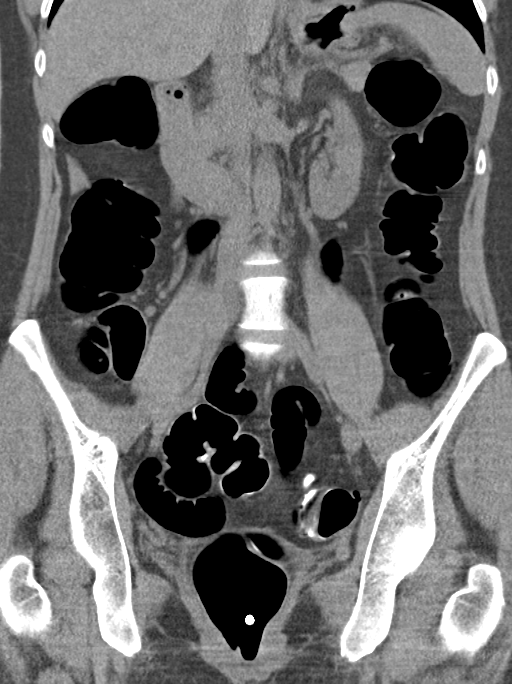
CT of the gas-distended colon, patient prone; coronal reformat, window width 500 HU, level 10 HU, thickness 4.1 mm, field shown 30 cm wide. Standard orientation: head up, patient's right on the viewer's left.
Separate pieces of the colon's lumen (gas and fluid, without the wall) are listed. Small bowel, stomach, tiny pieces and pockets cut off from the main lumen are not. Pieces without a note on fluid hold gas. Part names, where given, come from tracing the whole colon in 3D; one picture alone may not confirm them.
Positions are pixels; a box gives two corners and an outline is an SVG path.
12 separate pieces of colon lumen.
Ascending colon, on the patient's right, at x1=61 y1=182 x2=157 y2=291: 3.9 cm wide. Hepatic flexure, on the patient's right, at x1=63 y1=78 x2=154 y2=144: 2.9 cm wide. Cecum near the ascending colon, on the patient's right, at x1=67 y1=288 x2=94 y2=308: 0.9 cm wide. Cecum, on the patient's right, at x1=88 y1=347 x2=106 y2=370: 0.5 cm wide. Sigmoid colon, on the patient's right, at outline M200 405L235 423L232 442L242 436L254 441V456L265 461L267 468L265 480L258 488L238 495L227 492L223 482L239 469L245 457L237 456L218 471L213 457L219 446L210 439L200 442L202 452L194 456L206 474L203 488L184 493L173 484L170 478L173 466L165 442L178 419L187 414L191 418Z: 1.9 cm wide, gas-filled; some tagged residue lies along the wall. Rectum, near the midline, at outline M233 539H238L253 556L279 569L285 579L280 604L263 625L251 658L244 656L239 643L232 646L214 622L195 581V568L202 554L217 543Z: 4.4 cm wide, gas, with bright residue at its wall. Sigmoid colon, on the patient's left, at x1=320 y1=490 x2=356 y2=536: 1.8 cm wide. Splenic flexure, on the patient's left, at x1=366 y1=61 x2=438 y2=125: 3.4 cm wide. Transverse colon, on the patient's left, at outline M397 194H405L411 198L438 199L436 220L426 221L431 227L428 234L434 238L435 245L424 251L425 254H431V259L440 263L436 271L419 268L410 247H404L399 252L387 250L381 224L393 219L385 210L388 202Z: 2.2 cm wide. Junction of the sigmoid and descending colon, on the patient's left, at x1=386 y1=299 x2=449 y2=374: 2.7 cm wide. Descending colon, on the patient's left, at x1=393 y1=116 x2=465 y2=189: 2.6 cm wide. Junction of the sigmoid and descending colon, on the patient's left, at x1=411 y1=377 x2=439 y2=391: 0.8 cm wide.